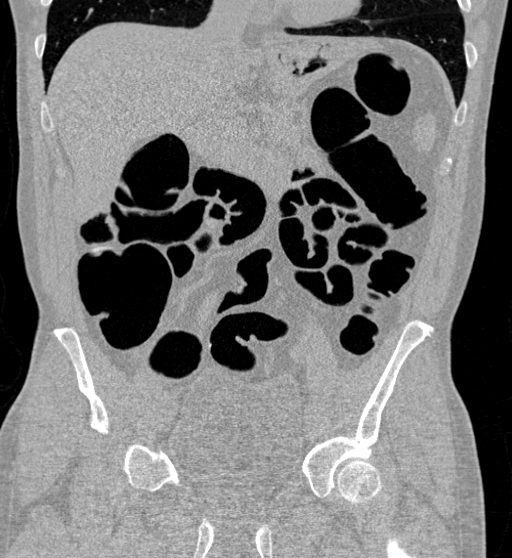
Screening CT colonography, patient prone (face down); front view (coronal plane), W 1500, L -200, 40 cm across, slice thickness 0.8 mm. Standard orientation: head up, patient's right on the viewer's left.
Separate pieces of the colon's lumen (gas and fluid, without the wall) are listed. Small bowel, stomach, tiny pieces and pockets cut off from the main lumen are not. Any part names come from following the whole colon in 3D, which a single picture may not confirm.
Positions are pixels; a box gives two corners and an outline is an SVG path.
Colon lumen: 8 pieces.
Ascending colon, on the patient's right, at x1=78 y1=244 x2=171 y2=348: 5.4 cm wide, filled with gas. Hepatic flexure, on the patient's right, at x1=116 y1=134 x2=188 y2=209: 3.8 cm wide, no fluid. Cecum, on the patient's right, at x1=150 y1=332 x2=201 y2=377: 3.4 cm wide, gas only. Sigmoid colon, near the midline, at outline M247 312L264 313L280 320L286 329L283 334L268 340L259 339L253 333L247 340L238 334L235 335L234 340L246 347L254 359L248 369H232L214 358L210 338L222 318Z: 2.1 cm wide, gas only. Descending colon, on the patient's left, at outline M329 88L349 93L369 120L367 128L340 146L370 135L386 145L414 190L425 197L419 207L425 210L421 216L398 227L390 221L382 222L335 169L329 156L333 152L318 143L311 122L315 99Z: 4.0 cm wide, filled with gas. Junction of the sigmoid and descending colon, on the patient's left, at x1=340 y1=315 x2=377 y2=353: 2.3 cm wide, no fluid. Left colic (splenic) flexure, on the patient's left, at x1=355 y1=54 x2=409 y2=115: 3.5 cm wide, gas-filled, no fluid. Descending colon near the sigmoid colon, on the patient's left, at x1=368 y1=251 x2=413 y2=296: 2.5 cm wide, no fluid.